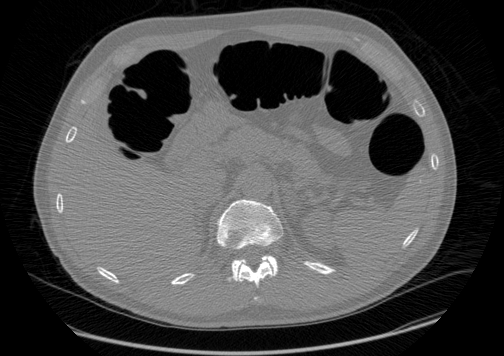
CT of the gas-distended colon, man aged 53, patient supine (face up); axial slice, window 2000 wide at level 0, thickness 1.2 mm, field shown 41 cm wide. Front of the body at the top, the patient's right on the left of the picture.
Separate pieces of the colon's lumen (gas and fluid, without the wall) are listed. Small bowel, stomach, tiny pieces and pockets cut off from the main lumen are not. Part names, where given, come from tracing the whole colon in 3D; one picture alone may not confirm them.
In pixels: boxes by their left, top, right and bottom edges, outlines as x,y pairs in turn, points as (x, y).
Level: about 14 cm above the iliac crests. Colon lumen: 4 pieces.
| Part | Side | Place | Width | Content |
| --- | --- | --- | --- | --- |
| colonic loop | on the patient's right | (l=108, t=50, r=190, b=151) | 4.0 cm | gas-filled, no fluid |
| colonic loop | near the midline | (l=214, t=41, r=323, b=110) | 4.6 cm | gas-filled, no fluid |
| colonic loop | on the patient's left | (l=325, t=51, r=388, b=123) | 4.1 cm | filled with gas |
| colonic loop | on the patient's left | (l=369, t=114, r=423, b=174) | 4.2 cm | gas only |